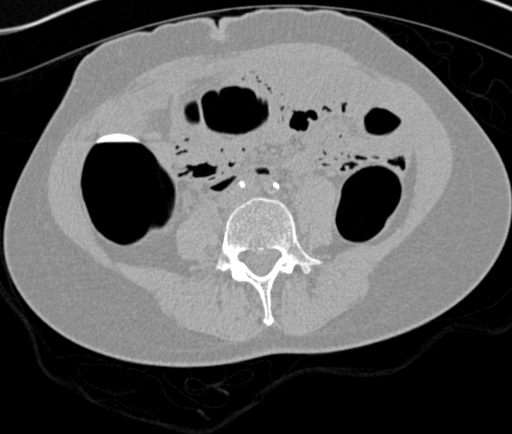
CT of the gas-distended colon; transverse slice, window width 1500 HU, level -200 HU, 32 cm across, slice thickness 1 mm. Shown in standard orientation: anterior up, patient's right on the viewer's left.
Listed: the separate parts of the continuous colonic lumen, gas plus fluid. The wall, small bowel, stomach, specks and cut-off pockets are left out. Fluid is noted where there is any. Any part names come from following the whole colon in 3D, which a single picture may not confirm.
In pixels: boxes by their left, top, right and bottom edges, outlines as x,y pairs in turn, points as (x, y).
Patient prone (lying on the front): fluid settles along the anterior wall.
The slice lies about 1 cm above the top of the iliac crests. 4 separate pieces of colon lumen.
1. Ascending colon, on the patient's right: (l=82, t=134, r=173, b=243); 5.2 cm wide; 5% of it is fluid, tagged bright, near 960 HU, up to 7 mm deep, fluid at (l=96, t=134, r=138, b=144).
2. Transverse colon, on the patient's right: (l=186, t=103, r=198, b=120); 0.7 cm wide.
3. Transverse colon, near the midline: (l=202, t=87, r=267, b=133); 2.8 cm wide.
4. Descending colon, on the patient's left: (l=336, t=166, r=400, b=241); 3.4 cm wide.